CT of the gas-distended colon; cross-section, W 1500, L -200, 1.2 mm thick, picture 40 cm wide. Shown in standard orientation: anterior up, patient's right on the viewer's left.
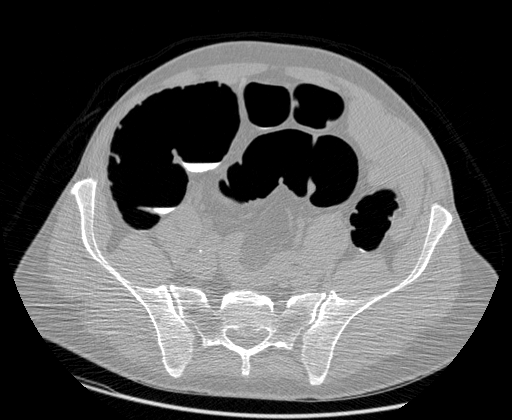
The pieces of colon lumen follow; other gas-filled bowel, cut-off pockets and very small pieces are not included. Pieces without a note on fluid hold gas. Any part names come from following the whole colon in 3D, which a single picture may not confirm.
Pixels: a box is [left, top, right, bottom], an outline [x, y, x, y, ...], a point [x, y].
Patient supine (face up): fluid settles along the posterior wall.
Level: about 6 cm below the top of the iliac crests. The open lumen of the colon shows in 5 places.
| Part | Side | Place | Width | Content |
| --- | --- | --- | --- | --- |
| stretch from the ascending colon to the cecum | on the patient's right | outline [206, 82, 216, 82, 218, 87, 223, 84, 236, 97, 239, 122, 227, 151, 216, 166, 194, 171, 173, 147, 171, 163, 179, 165, 187, 178, 184, 194, 167, 212, 138, 205, 138, 210, 159, 217, 150, 227, 136, 228, 123, 218, 111, 190, 110, 156, 117, 164, 121, 161, 111, 151, 115, 131, 122, 127, 120, 122, 128, 113, 148, 97, 166, 89, 182, 90] | 5.7 cm | under 5% fluid, tagged bright, near 1180 HU, up to 9 mm deep, fluid at [184, 161, 219, 171] and [155, 206, 173, 212] |
| sigmoid colon | on the patient's left | [219, 129, 357, 206] | 3.9 cm | gas |
| sigmoid colon | near the midline | [244, 83, 289, 126] | 3.1 cm | gas |
| sigmoid colon | on the patient's left | [294, 84, 343, 128] | 2.7 cm | gas |
| sigmoid-descending junction | on the patient's left | outline [382, 190, 394, 194, 393, 200, 397, 206, 391, 215, 387, 215, 389, 226, 376, 247, 369, 250, 364, 249, 357, 246, 352, 240, 351, 232, 356, 228, 351, 224, 350, 217, 359, 212, 356, 206, 364, 197] | 2.5 cm | gas |
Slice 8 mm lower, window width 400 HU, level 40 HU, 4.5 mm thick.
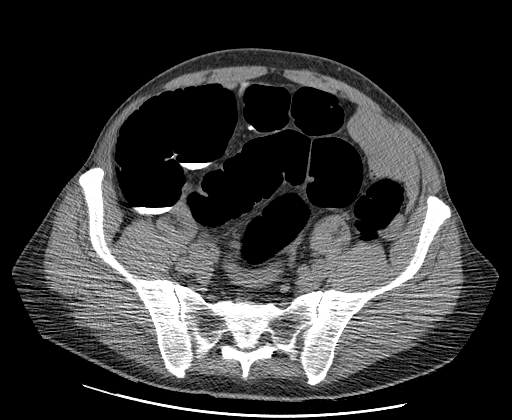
7 separate pieces of colon lumen.
| Part | Side | Place | Width | Content |
| --- | --- | --- | --- | --- |
| cecum near the ascending colon | on the patient's right | outline [209, 85, 220, 86, 221, 95, 227, 91, 234, 103, 235, 119, 222, 151, 207, 165, 191, 168, 182, 164, 178, 159, 180, 152, 171, 147, 171, 155, 163, 155, 161, 161, 173, 161, 181, 170, 182, 184, 176, 199, 164, 211, 136, 209, 120, 180, 123, 167, 117, 160, 117, 151, 123, 126, 153, 98, 177, 90, 184, 95, 186, 89] | 5.1 cm | about 5% fluid, contrast-tagged, about 1000 HU, up to 5 mm deep, fluid at [182, 162, 209, 168] and [136, 206, 169, 212] |
| sigmoid colon | across the midline | outline [284, 131, 308, 140, 302, 178, 293, 182, 282, 169, 276, 188, 268, 196, 254, 199, 248, 210, 220, 223, 198, 219, 193, 199, 210, 197, 202, 185, 207, 175, 218, 171, 224, 174, 225, 163, 240, 155, 249, 142] | 3.8 cm | gas |
| sigmoid colon | near the midline | [244, 85, 288, 130] | 2.7 cm | gas |
| sigmoid colon near the rectum | near the midline | outline [284, 198, 295, 199, 302, 207, 304, 216, 301, 224, 288, 239, 277, 247, 260, 254, 253, 253, 249, 250, 251, 249, 249, 247, 250, 228, 257, 220, 265, 220, 265, 212, 274, 203] | 2.7 cm | gas |
| sigmoid colon | on the patient's left | [292, 88, 342, 133] | 2.7 cm | gas |
| sigmoid colon | on the patient's left | [307, 139, 361, 206] | 3.7 cm | gas |
| sigmoid colon near the descending colon | on the patient's left | outline [381, 182, 391, 182, 396, 184, 401, 190, 401, 201, 398, 205, 397, 211, 388, 222, 383, 226, 378, 226, 370, 229, 367, 233, 372, 236, 369, 236, 367, 235, 367, 231, 362, 228, 365, 222, 364, 219, 355, 214, 355, 207, 362, 197, 372, 202, 374, 198, 368, 191, 373, 186] | 2.2 cm | gas |
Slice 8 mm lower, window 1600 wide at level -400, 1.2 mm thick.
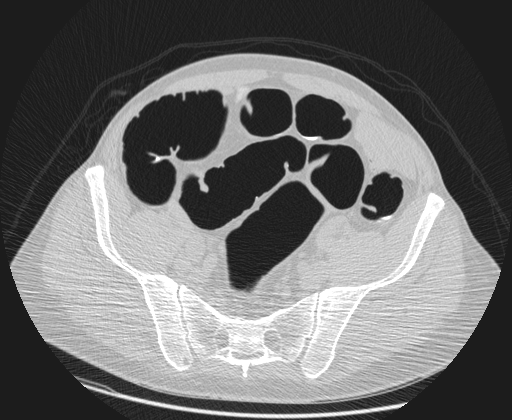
Colon lumen: 7 pieces.
| Part | Side | Place | Width | Content |
| --- | --- | --- | --- | --- |
| cecum near the ascending colon | on the patient's right | outline [208, 91, 219, 93, 226, 109, 215, 146, 204, 156, 192, 159, 177, 156, 179, 144, 174, 149, 170, 146, 169, 154, 147, 151, 154, 158, 152, 164, 167, 160, 172, 165, 174, 183, 163, 202, 142, 200, 128, 183, 128, 167, 123, 159, 123, 138, 129, 123, 147, 105, 164, 96, 181, 94, 184, 101, 186, 93] | 4.1 cm | gas |
| sigmoid colon | across the midline | outline [285, 136, 304, 146, 302, 167, 290, 170, 285, 160, 281, 178, 224, 224, 210, 229, 193, 222, 179, 201, 186, 180, 197, 178, 199, 190, 207, 193, 207, 171, 223, 168, 226, 159, 251, 144] | 3.7 cm | gas |
| sigmoid colon near the rectum | near the midline | outline [291, 182, 299, 182, 307, 189, 322, 206, 321, 214, 292, 251, 250, 282, 250, 286, 236, 287, 230, 278, 227, 237] | 4.3 cm | gas |
| sigmoid colon | near the midline | [241, 89, 291, 135] | 3.1 cm | gas |
| sigmoid colon | on the patient's left | [296, 95, 350, 139] | 3.1 cm | gas, with bright residue at its wall |
| sigmoid colon | on the patient's left | [309, 145, 363, 208] | 3.4 cm | gas |
| sigmoid colon near the descending colon | on the patient's left | [362, 173, 402, 218] | 2.5 cm | gas-filled; some tagged residue lies along the wall |